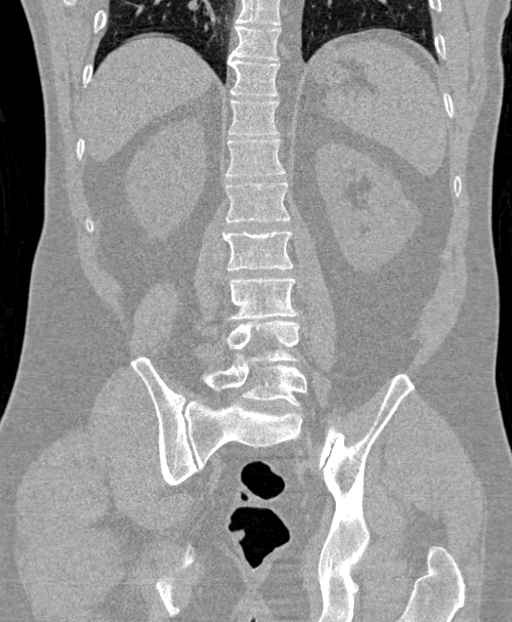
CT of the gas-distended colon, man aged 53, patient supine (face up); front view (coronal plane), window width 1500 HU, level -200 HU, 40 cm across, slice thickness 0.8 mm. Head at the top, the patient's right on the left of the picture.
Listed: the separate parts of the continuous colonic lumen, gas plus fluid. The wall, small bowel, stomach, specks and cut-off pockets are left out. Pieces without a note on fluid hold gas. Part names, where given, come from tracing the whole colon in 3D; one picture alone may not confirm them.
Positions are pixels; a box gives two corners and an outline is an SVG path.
Colon lumen: 2 pieces.
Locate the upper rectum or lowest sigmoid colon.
Near the midline, x1=242 y1=462 x2=283 y2=498, 2.2 cm wide.
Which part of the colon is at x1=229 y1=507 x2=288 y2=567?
Rectum, 3.0 cm wide.